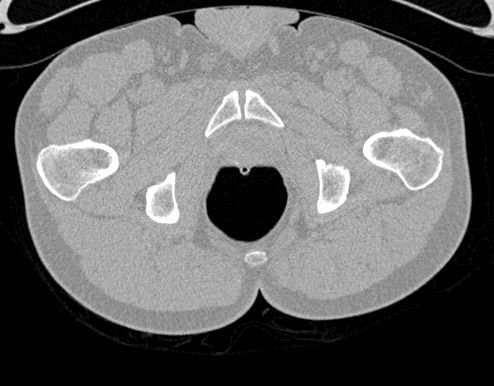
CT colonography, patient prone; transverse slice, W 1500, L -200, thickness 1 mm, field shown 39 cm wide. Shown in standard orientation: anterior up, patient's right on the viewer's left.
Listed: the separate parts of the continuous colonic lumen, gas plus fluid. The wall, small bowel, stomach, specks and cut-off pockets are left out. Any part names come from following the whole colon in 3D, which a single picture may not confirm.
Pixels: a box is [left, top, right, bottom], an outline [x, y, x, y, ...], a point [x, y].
Level: about 18 cm below the top of the iliac crests. One piece of colon lumen.
1. Rectum, near the midline: [207, 167, 286, 240]; 5.0 cm wide; no fluid.